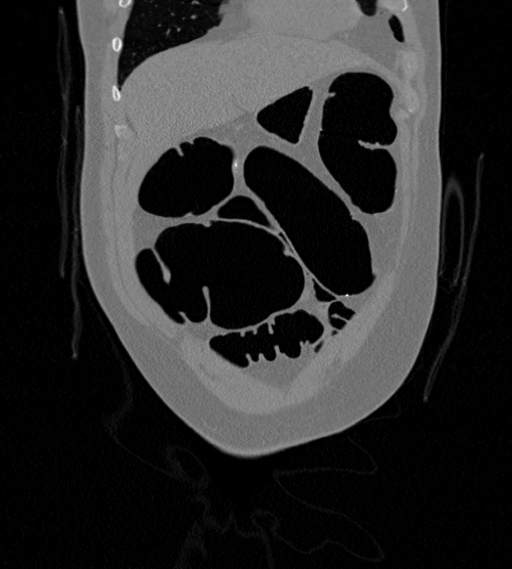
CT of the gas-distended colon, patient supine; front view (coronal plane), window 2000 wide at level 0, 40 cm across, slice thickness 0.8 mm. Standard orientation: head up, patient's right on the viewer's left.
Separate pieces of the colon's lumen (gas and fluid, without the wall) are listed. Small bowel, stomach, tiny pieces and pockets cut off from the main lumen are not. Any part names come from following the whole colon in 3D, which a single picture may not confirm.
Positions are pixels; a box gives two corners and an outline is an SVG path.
5 separate pieces of colon lumen.
Loop of colon, across the midline, at x1=136 y1=221 x2=303 y2=328: 6.5 cm wide, gas-filled, no fluid. Loop of colon, on the patient's right, at x1=139 y1=137 x2=232 y2=216: 4.5 cm wide, gas only. Loop of colon, across the midline, at outline M300 310L313 316L321 324L322 332L313 342L300 340L297 356H289L275 344L273 359H267L259 352L254 360L246 352L244 356L247 364L243 366L223 356L210 345V341L218 336L239 333L240 337H244L247 332L256 335L264 323L267 324V332L272 335L276 316Z: 2.4 cm wide, gas-filled, no fluid. Loop of colon, on the patient's left, at outline M257 147L277 151L306 169L337 196L350 218L362 227L373 276L364 290L337 294L305 264L265 202L246 183L244 164Z: 5.2 cm wide, gas only. Loop of colon, on the patient's left, at x1=318 y1=73 x2=396 y2=213: 4.5 cm wide, gas only.